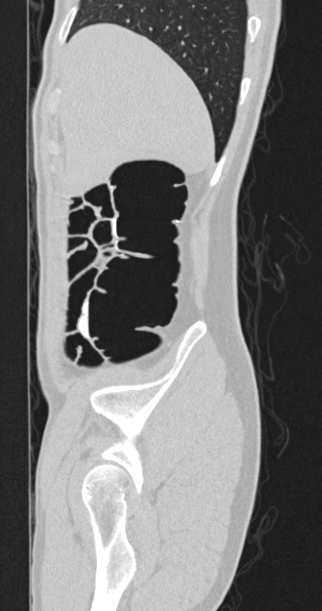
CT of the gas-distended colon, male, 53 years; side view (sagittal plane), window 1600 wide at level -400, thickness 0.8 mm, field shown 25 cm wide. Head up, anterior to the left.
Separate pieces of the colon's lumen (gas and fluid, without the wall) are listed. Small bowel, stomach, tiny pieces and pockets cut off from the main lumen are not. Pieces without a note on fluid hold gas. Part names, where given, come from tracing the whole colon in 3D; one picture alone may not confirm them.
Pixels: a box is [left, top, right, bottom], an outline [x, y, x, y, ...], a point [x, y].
The fluid lies against the anterior wall of the bowel, so the patient is prone (lying on the front).
The plane lies 10 cm right of the midline. The open lumen of the colon shows in one place.
Stretch from the right colic (hepatic) flexure to the cecum at outline [136, 161, 165, 162, 183, 174, 183, 181, 172, 186, 185, 186, 184, 208, 179, 218, 170, 220, 177, 233, 172, 242, 177, 248, 179, 265, 171, 282, 176, 288, 176, 304, 167, 323, 153, 327, 143, 324, 133, 329, 158, 336, 156, 347, 130, 359, 113, 361, 104, 354, 104, 348, 96, 346, 97, 336, 82, 334, 78, 321, 84, 314, 82, 306, 94, 290, 107, 293, 97, 282, 112, 259, 154, 256, 115, 247, 127, 237, 114, 234, 111, 228, 111, 219, 120, 215, 114, 200, 117, 185, 111, 183, 111, 176, 123, 164]: 5.1 cm wide, under 5% fluid, tagged bright, near 610 HU, up to 9 mm deep, fluid at [111, 218, 117, 230] and [78, 302, 89, 335].